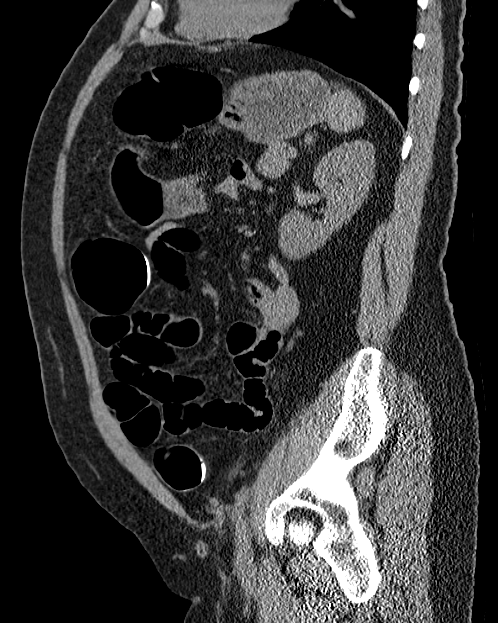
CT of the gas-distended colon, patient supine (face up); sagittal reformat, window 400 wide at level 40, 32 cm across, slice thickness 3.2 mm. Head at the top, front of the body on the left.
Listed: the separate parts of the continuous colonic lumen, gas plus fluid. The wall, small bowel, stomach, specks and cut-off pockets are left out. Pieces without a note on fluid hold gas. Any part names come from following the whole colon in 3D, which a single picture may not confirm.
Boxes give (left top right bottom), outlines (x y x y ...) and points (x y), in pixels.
The plane lies 5 cm left of the midline. Colon lumen: 3 pieces.
1. Colon: (75 239 146 312); 4.2 cm wide; gas-filled; some tagged residue lies along the wall.
2. Colon: (115 69 220 140); 3.2 cm wide.
3. Colon: (160 448 200 489); 2.2 cm wide; gas, with bright residue at its wall.